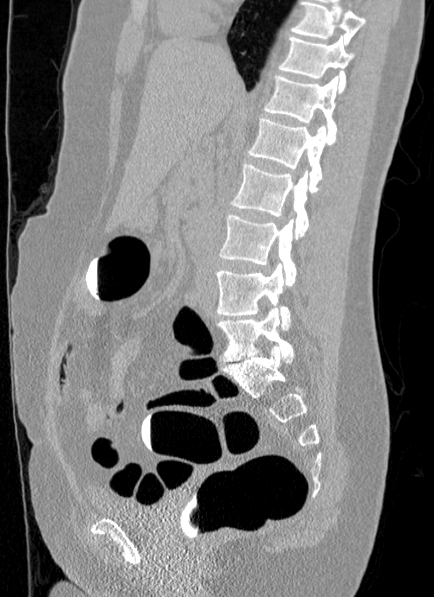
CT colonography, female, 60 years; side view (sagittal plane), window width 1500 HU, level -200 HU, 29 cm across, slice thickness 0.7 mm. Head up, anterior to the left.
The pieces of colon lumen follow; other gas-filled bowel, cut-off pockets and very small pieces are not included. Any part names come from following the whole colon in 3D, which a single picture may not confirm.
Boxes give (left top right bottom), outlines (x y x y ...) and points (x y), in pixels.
Position: prone (face down), as the fluid layers on the front side.
The plane lies 1 cm right of the midline. Colon lumen: 4 pieces.
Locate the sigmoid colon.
(142 411 220 463), 3.0 cm wide, about 10% fluid, tagged (1170 HU), up to 8 mm deep, fluid at (142 414 153 450); (224 412 258 454), 2.2 cm wide, gas-filled, no fluid.
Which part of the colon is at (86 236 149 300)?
Transverse colon, 3.1 cm wide, fluid fills about 15%, tagged bright, near 1120 HU, up to 10 mm deep, fluid at (86 256 100 298).
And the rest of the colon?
Rectum, (193 456 307 532), 4.3 cm wide, gas, with bright residue at its wall.